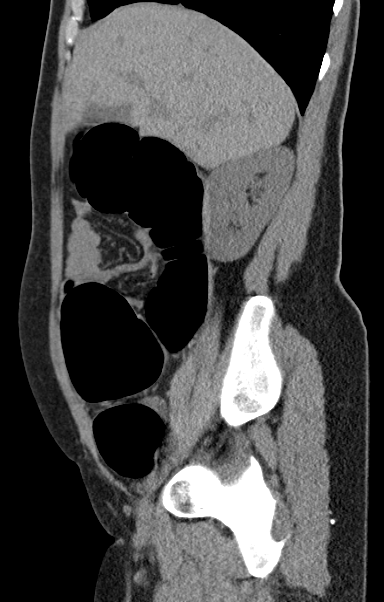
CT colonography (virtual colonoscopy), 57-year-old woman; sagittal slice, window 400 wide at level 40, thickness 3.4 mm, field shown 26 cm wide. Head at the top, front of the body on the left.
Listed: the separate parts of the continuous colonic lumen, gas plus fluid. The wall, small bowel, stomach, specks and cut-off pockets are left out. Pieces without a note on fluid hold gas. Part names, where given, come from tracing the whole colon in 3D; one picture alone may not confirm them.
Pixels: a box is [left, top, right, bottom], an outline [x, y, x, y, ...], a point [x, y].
Position: supine (face up), as the fluid layers on the posterior side.
The plane lies 6 cm right of the midline. The open lumen of the colon shows in 5 places.
| Part | Place | Width | Content |
| --- | --- | --- | --- |
| ascending colon | [62, 283, 161, 401] | 5.9 cm | gas |
| right colic (hepatic) flexure running into the ascending colon | outline [106, 124, 123, 125, 134, 131, 137, 140, 128, 157, 131, 160, 145, 138, 156, 138, 180, 152, 184, 163, 193, 167, 200, 185, 195, 237, 163, 246, 153, 234, 162, 224, 141, 224, 126, 207, 114, 211, 97, 209, 88, 194, 81, 193, 72, 174, 77, 146, 90, 131] | 5.0 cm | gas |
| cecum | [94, 405, 160, 475] | 4.0 cm | gas |
| ascending colon | outline [207, 251, 212, 255, 208, 260, 217, 267, 212, 283, 217, 300, 212, 308, 203, 310, 187, 339, 178, 347, 170, 347, 148, 318, 150, 296, 159, 287, 171, 262, 205, 256] | 3.7 cm | about 10% fluid, untagged (20 HU), up to 10 mm deep, fluid at [204, 251, 217, 309] |
| ascending colon | [165, 242, 199, 258] | 0.7 cm | gas |